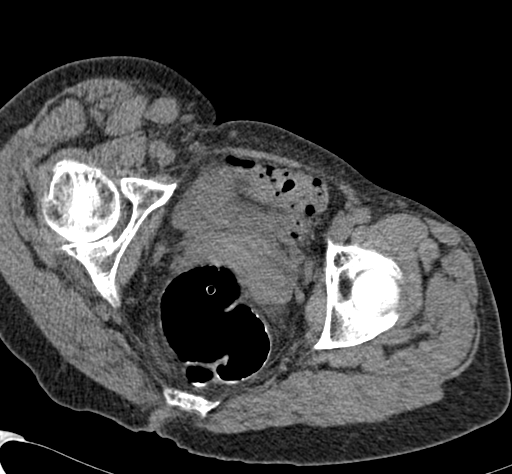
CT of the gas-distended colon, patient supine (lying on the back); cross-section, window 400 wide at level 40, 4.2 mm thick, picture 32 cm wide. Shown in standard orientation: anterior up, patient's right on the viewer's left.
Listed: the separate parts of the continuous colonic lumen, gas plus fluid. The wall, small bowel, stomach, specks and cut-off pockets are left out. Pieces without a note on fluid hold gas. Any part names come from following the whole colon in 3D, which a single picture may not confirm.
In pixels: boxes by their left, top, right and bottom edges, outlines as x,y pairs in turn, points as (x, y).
Height: about 14 cm below the top of the iliac crests. Colon lumen: 2 pieces.
Rectum near the sigmoid colon at outline (210,268,226,273,236,293,221,306,221,313,227,316,239,308,248,309,267,339,267,351,260,365,239,377,222,377,218,372,218,368,228,368,228,351,210,359,184,358,164,327,163,302,168,288,184,274): 3.6 cm wide, gas-filled; some tagged residue lies along the wall. Rectosigmoid region at (l=190, t=370, r=205, b=384): 0.6 cm wide, a trace of fluid.
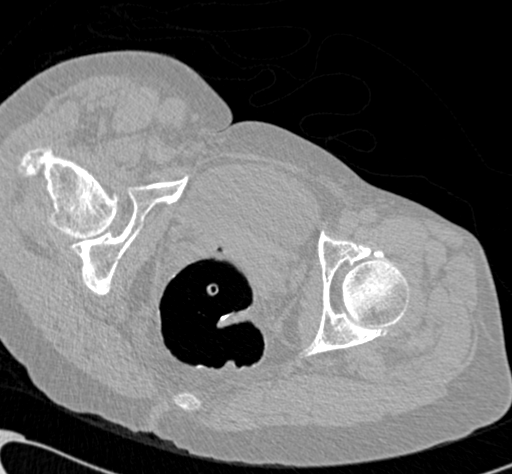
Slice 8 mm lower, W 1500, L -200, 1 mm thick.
Colon lumen: one piece.
Rectum near the sigmoid colon at (l=160, t=260, r=263, b=367): 3.8 cm wide, gas, with bright residue at its wall.
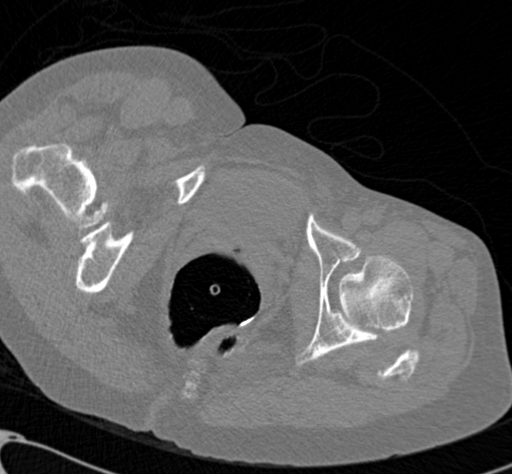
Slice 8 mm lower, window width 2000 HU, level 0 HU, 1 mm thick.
The open lumen of the colon shows in one place.
Rectum at (l=170, t=254, r=259, b=346): 4.4 cm wide, gas-filled; some tagged residue lies along the wall.